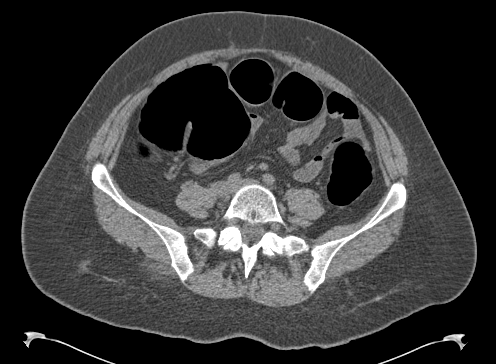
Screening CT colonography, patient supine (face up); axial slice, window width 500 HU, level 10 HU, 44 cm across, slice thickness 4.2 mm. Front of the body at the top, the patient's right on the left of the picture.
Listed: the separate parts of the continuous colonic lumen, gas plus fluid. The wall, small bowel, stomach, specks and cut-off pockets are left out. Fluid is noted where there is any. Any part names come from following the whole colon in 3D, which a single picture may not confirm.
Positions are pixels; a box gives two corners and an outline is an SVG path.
The slice lies about 2 cm below the iliac crests. Colon lumen: 4 pieces.
1. Cecum near the ascending colon, on the patient's right: x1=141 y1=65 x2=248 y2=158; 4.7 cm wide.
2. Sigmoid colon, near the midline: x1=231 y1=60 x2=270 y2=102; 2.9 cm wide.
3. Sigmoid colon, on the patient's left: x1=275 y1=73 x2=321 y2=119; 3.1 cm wide.
4. Sigmoid-descending junction, on the patient's left: x1=329 y1=144 x2=370 y2=204; 3.0 cm wide.